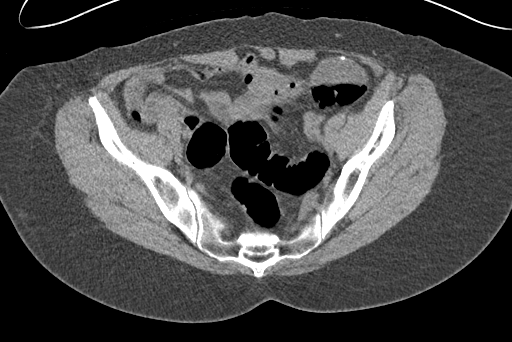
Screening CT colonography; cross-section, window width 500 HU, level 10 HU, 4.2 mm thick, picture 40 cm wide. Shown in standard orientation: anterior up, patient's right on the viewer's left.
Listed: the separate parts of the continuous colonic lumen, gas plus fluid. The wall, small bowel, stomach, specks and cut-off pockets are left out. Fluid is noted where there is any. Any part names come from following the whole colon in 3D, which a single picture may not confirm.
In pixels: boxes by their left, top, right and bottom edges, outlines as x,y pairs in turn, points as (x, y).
Patient prone (face down): fluid settles along the front wall.
The slice lies about 8 cm below the top of the iliac crests. Colon lumen: 4 pieces.
1. Sigmoid colon, on the patient's right: (l=188, t=125, r=225, b=166); 2.2 cm wide.
2. Sigmoid colon, near the midline: outline (254,122,265,134,254,146,259,148,267,144,267,162,274,156,286,159,284,168,287,170,306,164,309,155,317,153,324,155,328,162,321,177,302,191,290,191,277,187,273,179,266,183,259,177,259,170,253,174,248,166,240,166,231,156,229,128,235,124); 2.0 cm wide.
3. Sigmoid colon, near the midline: outline (236,180,244,180,247,185,259,186,272,195,277,209,277,216,272,222,264,223,249,212,248,207,236,196,233,190,233,185); 2.2 cm wide.
4. Sigmoid colon, on the patient's left: outline (334,56,344,57,357,64,364,88,355,98,343,103,338,100,340,92,335,87,327,87,333,100,321,106,321,99,313,93,315,89,318,89,308,86,306,83,316,68); 2.6 cm wide; about 70% fluid, untagged (40 HU), up to 26 mm deep, fluid at (l=306, t=56, r=364, b=88).